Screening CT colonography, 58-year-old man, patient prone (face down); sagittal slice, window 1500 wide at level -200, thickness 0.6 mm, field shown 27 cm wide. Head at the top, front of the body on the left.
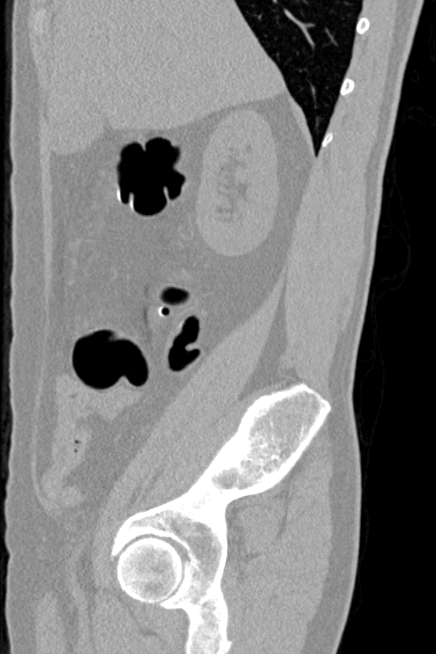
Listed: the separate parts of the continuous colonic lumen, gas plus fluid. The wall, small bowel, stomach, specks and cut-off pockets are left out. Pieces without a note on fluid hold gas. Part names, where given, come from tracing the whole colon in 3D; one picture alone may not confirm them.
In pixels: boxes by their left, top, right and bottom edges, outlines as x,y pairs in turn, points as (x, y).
The plane lies 5 cm right of the midline. Colon lumen: 3 pieces.
Colonic loop at (l=73, t=331, r=146, b=387): 2.9 cm wide. Colonic loop at (l=118, t=139, r=183, b=214): 2.7 cm wide, gas-filled; some tagged residue lies along the wall. Colonic loop at (l=163, t=289, r=186, b=302): 0.8 cm wide.